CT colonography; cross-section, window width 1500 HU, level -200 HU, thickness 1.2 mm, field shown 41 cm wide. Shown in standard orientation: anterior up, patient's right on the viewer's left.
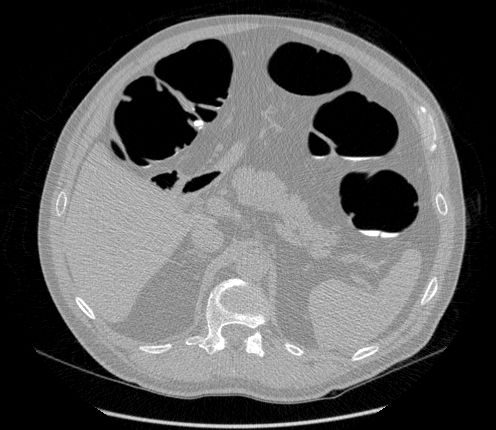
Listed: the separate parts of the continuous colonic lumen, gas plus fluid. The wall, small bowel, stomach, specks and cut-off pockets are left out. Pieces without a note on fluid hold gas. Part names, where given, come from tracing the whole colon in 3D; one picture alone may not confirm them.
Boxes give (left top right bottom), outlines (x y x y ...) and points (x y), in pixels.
Position: supine (face up), as the fluid layers on the back side.
Height: about 15 cm above the iliac crests. Colon lumen: 8 pieces.
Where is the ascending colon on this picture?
On the patient's right, (112 142 124 158), 0.5 cm wide; on the patient's right, outline (147 76 154 79 158 92 163 90 162 85 185 112 195 116 193 120 188 117 186 122 196 134 188 144 176 145 171 155 159 159 143 157 147 163 143 165 137 164 128 154 115 125 115 111 121 101 132 100 124 93 127 86), 5.2 cm wide, gas, with bright residue at its wall.
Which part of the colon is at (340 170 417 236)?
Descending colon running into the left colic (splenic) flexure, 4.8 cm wide, 5% of it is fluid, tagged bright, near 720 HU, up to 7 mm deep, fluid at (360 229 397 236).
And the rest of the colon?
Transverse colon running into the right colic (hepatic) flexure, on the patient's right, (155 39 232 105), 4.7 cm wide.
Right colic (hepatic) flexure, near the midline, (196 106 216 121), 0.9 cm wide, gas, with bright residue at its wall.
Transverse colon, on the patient's left, (268 42 351 94), 4.0 cm wide.
Left colic (splenic) flexure running into the transverse colon, on the patient's left, (309 133 328 155), 1.3 cm wide.
Transverse colon, on the patient's left, (313 92 397 160), 4.7 cm wide, under 5% fluid, tagged bright, near 410 HU, up to 4 mm deep, fluid at (345 156 369 160).